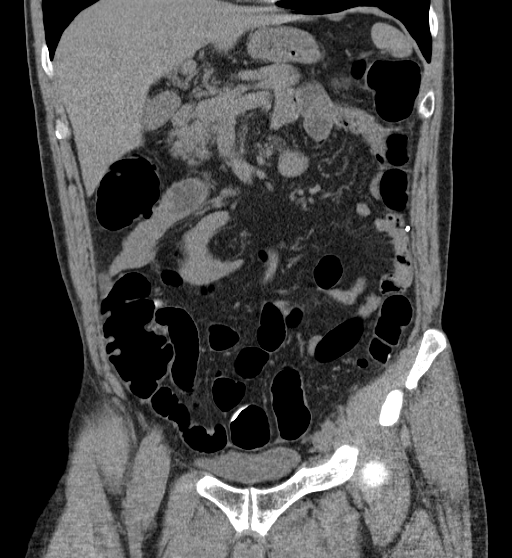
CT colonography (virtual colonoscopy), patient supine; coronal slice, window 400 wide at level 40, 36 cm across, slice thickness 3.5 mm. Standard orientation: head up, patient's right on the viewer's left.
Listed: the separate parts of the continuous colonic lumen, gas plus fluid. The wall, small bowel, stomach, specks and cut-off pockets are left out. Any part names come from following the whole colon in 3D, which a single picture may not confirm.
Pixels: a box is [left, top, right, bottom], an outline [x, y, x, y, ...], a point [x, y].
10 separate pieces of colon lumen.
Ascending colon near the hepatic flexure, on the patient's right, at [97, 161, 157, 228]: 3.0 cm wide, gas-filled, no fluid. Cecum, on the patient's right, at outline [127, 274, 142, 277, 148, 285, 147, 292, 124, 296, 118, 302, 122, 305, 140, 301, 152, 303, 150, 318, 141, 326, 142, 330, 163, 338, 158, 349, 163, 351, 169, 346, 171, 353, 163, 373, 153, 379, 153, 390, 144, 396, 133, 391, 133, 380, 123, 377, 111, 360, 120, 357, 122, 348, 115, 345, 109, 351, 108, 345, 113, 344, 116, 337, 105, 332, 113, 310, 108, 306, 103, 311, 103, 303]: 2.9 cm wide, no fluid. Sigmoid colon, near the midline, at [232, 407, 267, 447]: 2.4 cm wide, gas, with bright residue at its wall. Sigmoid colon, on the patient's left, at [272, 370, 309, 437]: 2.1 cm wide, no fluid. Splenic flexure, on the patient's left, at [368, 61, 418, 120]: 2.7 cm wide, gas-filled, no fluid. Sigmoid-descending junction, on the patient's left, at [371, 342, 388, 359]: 0.9 cm wide, filled with gas. Sigmoid-descending junction, on the patient's left, at [376, 321, 397, 343]: 0.9 cm wide, gas only. Descending colon, on the patient's left, at [382, 171, 404, 206]: 1.6 cm wide, gas-filled, no fluid. Sigmoid-descending junction, on the patient's left, at [382, 296, 410, 324]: 1.8 cm wide, filled with gas. Descending colon, on the patient's left, at [390, 150, 406, 163]: 0.8 cm wide, gas-filled, no fluid.